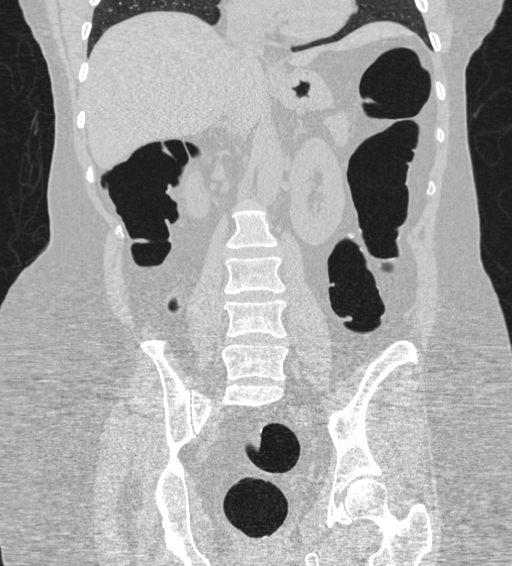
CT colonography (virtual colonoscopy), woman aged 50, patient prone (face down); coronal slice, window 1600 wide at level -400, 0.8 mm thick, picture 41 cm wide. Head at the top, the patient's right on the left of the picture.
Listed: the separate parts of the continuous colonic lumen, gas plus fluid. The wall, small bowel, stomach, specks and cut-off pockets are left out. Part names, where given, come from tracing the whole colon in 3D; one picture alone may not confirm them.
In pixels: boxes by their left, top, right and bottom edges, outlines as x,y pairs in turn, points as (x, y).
7 separate pieces of colon lumen.
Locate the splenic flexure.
On the patient's left, (l=360, t=48, r=429, b=118), 4.6 cm wide, no fluid.
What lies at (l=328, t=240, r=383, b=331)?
Descending colon, 3.4 cm wide, filled with gas.
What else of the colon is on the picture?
Stretch from the hepatic flexure to the upper cecum or lowest ascending colon, on the patient's right, outline (169,140,179,140,187,155,177,183,168,183,164,191,175,203,177,217,172,222,163,219,170,247,161,262,141,265,134,259,132,245,150,240,130,236,108,184,102,185,102,178,150,143,159,142,161,151,173,157,165,144), 4.4 cm wide, gas only.
Hepatic flexure, on the patient's right, (l=186, t=142, r=197, b=155), 0.6 cm wide, no fluid.
Rectum, near the midline, (l=224, t=478, r=286, b=537), 4.3 cm wide, gas-filled, no fluid.
Rectosigmoid region, near the midline, (l=247, t=424, r=299, b=472), 3.1 cm wide, gas only.
Transverse colon, on the patient's left, outline (406,120,417,127,416,142,410,149,412,157,405,161,406,214,395,228,397,254,379,257,370,252,363,236,347,176,349,160,365,140), 4.6 cm wide, filled with gas.